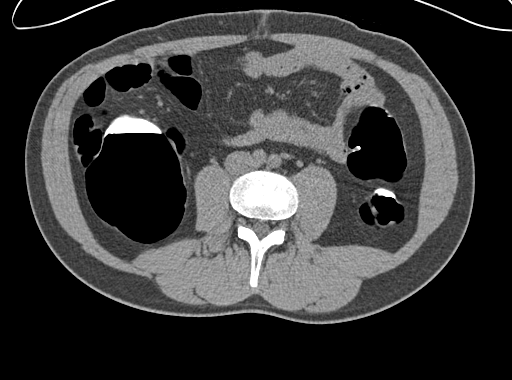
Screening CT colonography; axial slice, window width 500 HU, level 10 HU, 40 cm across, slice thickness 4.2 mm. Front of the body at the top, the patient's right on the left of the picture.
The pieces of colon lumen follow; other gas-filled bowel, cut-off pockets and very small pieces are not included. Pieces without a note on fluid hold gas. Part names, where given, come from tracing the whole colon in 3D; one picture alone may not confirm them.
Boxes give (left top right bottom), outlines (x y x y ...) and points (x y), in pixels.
Position: prone (face down), as the fluid layers on the front side.
Level: about 4 cm above the iliac crests. The open lumen of the colon shows in 4 places.
| Part | Side | Place | Width | Content |
| --- | --- | --- | --- | --- |
| cecum | on the patient's right | (87 119 185 241) | 6.2 cm | 10% of it is fluid, tagged bright, near 850 HU, up to 14 mm deep, fluid at (106 119 160 136) |
| transverse colon | on the patient's left | (348 109 405 177) | 3.3 cm | gas, with bright residue at its wall |
| descending colon | on the patient's left | (360 206 370 221) | 0.6 cm | gas |
| descending colon | on the patient's left | outline (378 189 393 193 395 197 394 202 400 206 402 210 393 219 390 219 383 223 379 222 383 215 373 200 376 198 375 191) | 1.6 cm | fluid fills about 20%, tagged bright, near 600 HU, up to 9 mm deep, fluid at (375 189 395 200) |